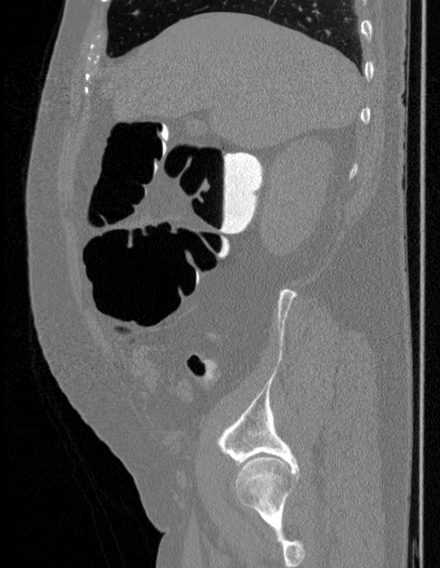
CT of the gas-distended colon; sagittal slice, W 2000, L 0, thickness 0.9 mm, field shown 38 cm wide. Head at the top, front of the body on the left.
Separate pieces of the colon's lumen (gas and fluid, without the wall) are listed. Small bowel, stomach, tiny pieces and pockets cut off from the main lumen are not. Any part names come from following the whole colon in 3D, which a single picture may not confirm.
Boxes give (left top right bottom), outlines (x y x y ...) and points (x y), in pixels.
Patient supine: fluid settles along the posterior wall.
The plane lies 10 cm right of the midline. Colon lumen: 4 pieces.
Colonic loop at (83 223 215 325): 6.2 cm wide, gas-filled; some tagged residue lies along the wall. Colonic loop at outline (147 122 167 128 165 152 159 159 153 157 151 178 140 184 143 195 131 204 133 210 110 223 99 213 103 224 96 225 90 220 89 210 111 131 119 123): 4.2 cm wide, 5% of it is fluid, tagged bright, near 910 HU, up to 10 mm deep, fluid at (157 126 168 150). Colonic loop at outline (183 145 257 158 262 167 262 183 253 217 243 229 222 229 217 226 220 222 214 225 207 222 195 211 193 200 202 204 201 193 206 193 211 185 205 176 196 190 188 194 180 184 183 173 191 165 192 155 175 176 168 174 167 156): 4.4 cm wide, 55% of it is fluid, tagged (880 HU), up to 38 mm deep, fluid at (219 153 262 229). Colonic loop at outline (202 233 213 234 218 237 224 238 226 240 227 245 226 252 220 252 214 249 203 236): 1.2 cm wide, 40% of it is fluid, tagged (800 HU), up to 9 mm deep, fluid at (218 237 227 252).